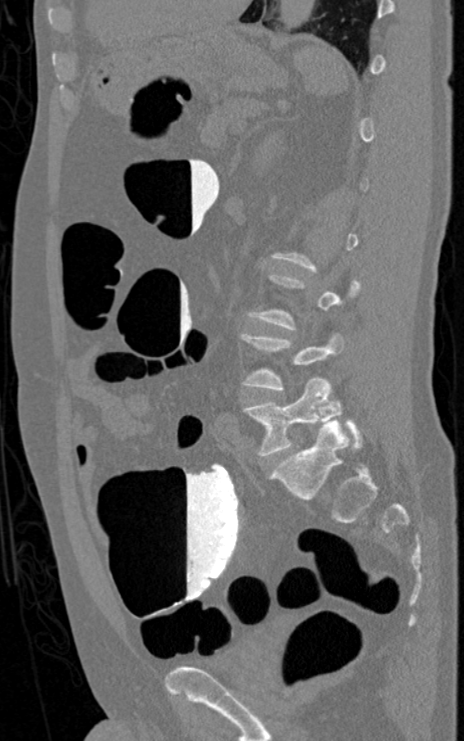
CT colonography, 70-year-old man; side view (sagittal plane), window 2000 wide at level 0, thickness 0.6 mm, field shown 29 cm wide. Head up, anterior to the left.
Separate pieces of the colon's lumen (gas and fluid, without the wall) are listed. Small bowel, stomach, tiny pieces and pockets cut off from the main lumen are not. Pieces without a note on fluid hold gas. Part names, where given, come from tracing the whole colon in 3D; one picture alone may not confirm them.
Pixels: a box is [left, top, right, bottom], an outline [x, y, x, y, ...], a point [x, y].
Patient supine (lying on the back): fluid settles along the posterior wall.
The plane lies 3 cm left of the midline. 10 separate pieces of colon lumen.
1. Colon: [62, 223, 122, 329]; 3.4 cm wide.
2. Colon: [98, 467, 237, 615]; 7.7 cm wide; about 35% fluid, tagged bright, near 970 HU, up to 34 mm deep, fluid at [183, 470, 237, 600].
3. Colon: [117, 270, 190, 356]; 4.3 cm wide; 10% of it is fluid, tagged (810 HU), up to 7 mm deep, fluid at [179, 280, 190, 342].
4. Colon: [125, 161, 218, 238]; 3.8 cm wide; about 25% fluid, contrast-tagged, about 870 HU, up to 19 mm deep, fluid at [188, 161, 218, 233].
5. Colon: [131, 78, 190, 136]; 2.6 cm wide.
6. Colon: [141, 601, 229, 658]; 2.5 cm wide; gas, with bright residue at its wall.
7. Colon: [229, 577, 269, 623]; 2.3 cm wide.
8. Colon: [278, 568, 318, 608]; 2.2 cm wide.
9. Rectum: [283, 611, 360, 683]; 3.6 cm wide.
10. Colon: outline [309, 529, 343, 539, 352, 548, 369, 587, 386, 578, 393, 580, 398, 592, 393, 608, 385, 613, 375, 612, 357, 601, 328, 591, 315, 552, 302, 550, 299, 544, 300, 534]; 2.4 cm wide.